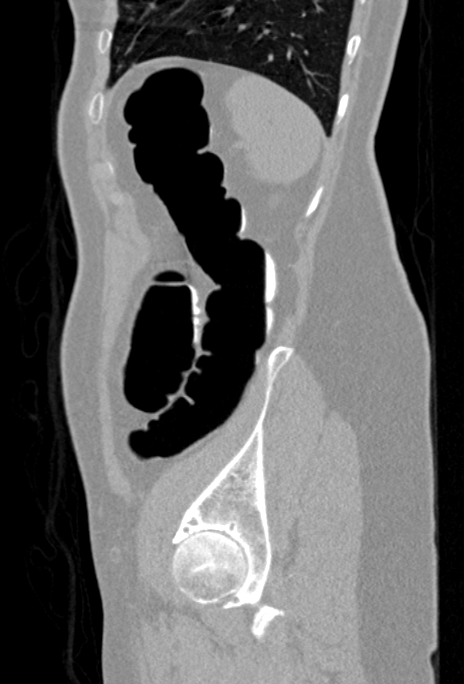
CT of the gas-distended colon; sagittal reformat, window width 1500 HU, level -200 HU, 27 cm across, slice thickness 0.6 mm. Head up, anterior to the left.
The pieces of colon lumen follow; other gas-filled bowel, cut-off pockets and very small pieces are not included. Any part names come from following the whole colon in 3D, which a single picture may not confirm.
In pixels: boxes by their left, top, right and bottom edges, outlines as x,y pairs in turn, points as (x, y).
The fluid lies against the posterior wall of the bowel, so the patient is supine (face up).
The plane lies 9 cm left of the midline. The open lumen of the colon shows in 3 places.
Descending colon near the sigmoid colon at outline (171,68,198,76,208,134,195,152,214,154,221,162,223,198,235,199,240,209,235,235,267,251,275,288,269,335,254,350,252,372,227,417,174,454,142,456,131,447,131,434,147,431,180,397,195,403,185,386,193,371,202,372,196,366,200,356,212,354,202,347,210,321,206,304,222,287,195,260,153,184,139,174,137,143,129,138,128,98,149,76): 4.3 cm wide, a little fluid, tagged (670 HU), up to 8 mm deep, fluid at (l=263, t=251, r=275, b=336). Transverse colon at (l=125, t=285, r=199, b=411): 3.6 cm wide, about 5% fluid, contrast-tagged, about 490 HU, fluid at (l=188, t=287, r=199, b=340). Transverse colon at (l=156, t=272, r=183, b=280): 0.6 cm wide, no fluid.